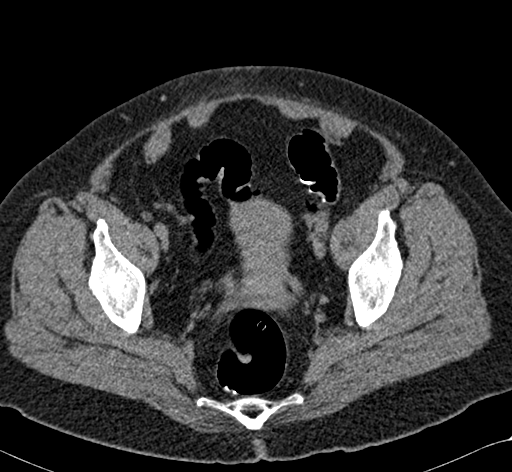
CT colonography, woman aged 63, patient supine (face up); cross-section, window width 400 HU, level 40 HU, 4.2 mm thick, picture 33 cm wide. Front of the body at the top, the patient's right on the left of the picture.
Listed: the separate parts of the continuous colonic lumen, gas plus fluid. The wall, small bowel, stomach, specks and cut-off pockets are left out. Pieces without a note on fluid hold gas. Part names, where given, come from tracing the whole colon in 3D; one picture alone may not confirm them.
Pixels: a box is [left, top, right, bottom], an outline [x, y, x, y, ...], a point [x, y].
Height: about 10 cm below the top of the iliac crests. Colon lumen: 4 pieces.
| Part | Side | Place | Width | Content |
| --- | --- | --- | --- | --- |
| sigmoid colon | near the midline | outline [218, 141, 233, 143, 245, 152, 249, 160, 247, 180, 227, 193, 224, 188, 226, 166, 222, 164, 211, 177, 202, 173, 194, 176, 192, 179, 196, 185, 188, 188, 186, 178, 189, 176, 190, 165, 194, 162, 200, 164, 204, 150] | 1.6 cm | gas |
| sigmoid colon | on the patient's right | [191, 200, 210, 226] | 0.8 cm | gas |
| rectum near the sigmoid colon | near the midline | outline [247, 313, 259, 313, 270, 319, 279, 332, 284, 350, 281, 373, 276, 381, 256, 391, 239, 391, 226, 382, 222, 384, 219, 377, 221, 364, 228, 356, 232, 356, 242, 367, 247, 367, 253, 361, 253, 351, 244, 347, 234, 332, 235, 322] | 2.4 cm | gas |
| sigmoid colon | on the patient's left | outline [307, 132, 321, 138, 319, 143, 329, 160, 328, 166, 335, 173, 333, 178, 336, 182, 332, 195, 319, 188, 312, 189, 318, 180, 315, 178, 304, 179, 290, 158, 290, 143, 295, 137, 303, 137] | 2.2 cm | gas-filled; some tagged residue lies along the wall |